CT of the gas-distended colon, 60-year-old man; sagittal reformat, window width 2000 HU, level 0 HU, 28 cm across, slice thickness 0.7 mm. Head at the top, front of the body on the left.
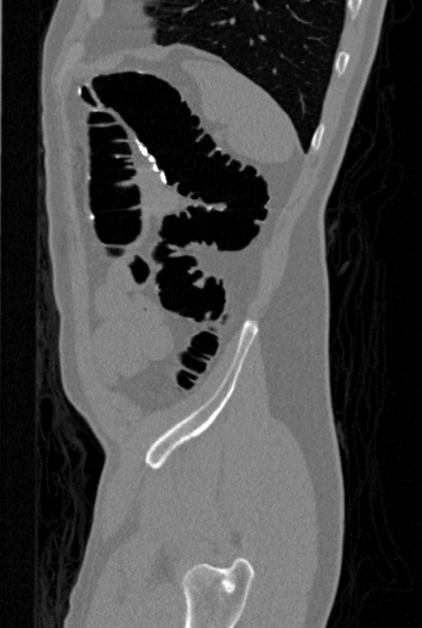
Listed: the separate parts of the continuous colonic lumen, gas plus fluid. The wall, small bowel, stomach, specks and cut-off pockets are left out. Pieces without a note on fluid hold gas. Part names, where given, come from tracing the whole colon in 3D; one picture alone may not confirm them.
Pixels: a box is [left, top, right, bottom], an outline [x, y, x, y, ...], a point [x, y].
The fluid lies against the front wall of the bowel, so the patient is prone.
The plane lies 11 cm left of the midline. Colon lumen: 6 pieces.
1. Left colic (splenic) flexure: [82, 86, 95, 105]; 0.5 cm wide.
2. Left colic (splenic) flexure running into the transverse colon: [88, 112, 113, 123]; 0.7 cm wide.
3. Transverse colon near the left colic (splenic) flexure: [89, 125, 140, 243]; 2.5 cm wide.
4. Stretch from the sigmoid-descending junction to the left colic (splenic) flexure: outline [129, 72, 152, 75, 177, 92, 198, 119, 194, 128, 202, 130, 194, 141, 208, 135, 214, 143, 208, 158, 226, 154, 226, 166, 232, 160, 238, 171, 251, 166, 265, 183, 265, 216, 253, 220, 258, 231, 242, 248, 219, 249, 215, 241, 204, 240, 165, 244, 172, 250, 168, 258, 195, 260, 186, 270, 201, 272, 194, 287, 202, 289, 211, 277, 217, 285, 221, 281, 224, 301, 216, 318, 211, 310, 197, 321, 165, 308, 157, 282, 164, 264, 154, 254, 166, 240, 160, 235, 166, 216, 184, 213, 191, 219, 188, 206, 209, 213, 224, 211, 227, 203, 192, 198, 193, 191, 182, 195, 179, 181, 163, 182, 135, 141, 136, 131, 101, 101, 93, 80]; 3.9 cm wide; a little fluid, contrast-tagged, about 940 HU, fluid at [135, 138, 167, 182].
5. Sigmoid colon near the descending colon: [178, 370, 196, 388]; 0.7 cm wide.
6. Sigmoid-descending junction: outline [202, 332, 216, 336, 215, 340, 217, 345, 214, 354, 208, 354, 207, 352, 202, 353, 202, 355, 208, 359, 201, 356, 194, 357, 196, 360, 205, 363, 203, 371, 198, 372, 195, 369, 185, 366, 185, 364, 182, 362, 182, 355, 188, 351, 189, 347, 192, 346, 191, 343, 194, 336]; 1.3 cm wide.